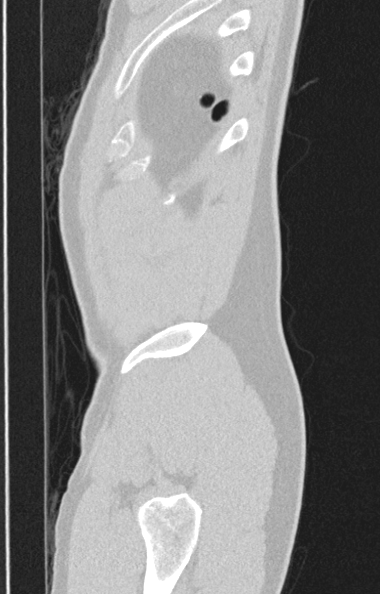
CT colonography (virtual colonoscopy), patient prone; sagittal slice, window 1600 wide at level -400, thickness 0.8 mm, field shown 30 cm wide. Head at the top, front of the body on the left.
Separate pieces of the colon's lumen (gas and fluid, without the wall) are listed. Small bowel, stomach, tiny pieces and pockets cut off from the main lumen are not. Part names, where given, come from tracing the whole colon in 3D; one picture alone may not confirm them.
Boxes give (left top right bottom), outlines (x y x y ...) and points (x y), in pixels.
The plane lies 14 cm left of the midline. 2 separate pieces of colon lumen.
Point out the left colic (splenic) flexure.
(201 95 213 106), 0.8 cm wide, filled with gas; descending colon running into the left colic (splenic) flexure, (212 101 226 120), 0.9 cm wide, no fluid.